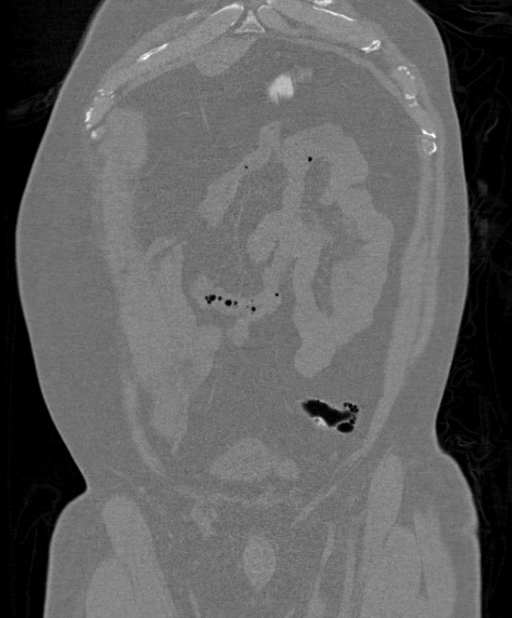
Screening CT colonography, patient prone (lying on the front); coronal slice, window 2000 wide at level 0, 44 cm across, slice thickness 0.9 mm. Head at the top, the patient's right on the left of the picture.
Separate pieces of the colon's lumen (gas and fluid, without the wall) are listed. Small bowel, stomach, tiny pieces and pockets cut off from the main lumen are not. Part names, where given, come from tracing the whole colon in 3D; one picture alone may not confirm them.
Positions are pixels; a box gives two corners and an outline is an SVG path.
The open lumen of the colon shows in 3 places.
1. Loop of colon, on the patient's left: x1=268 y1=74 x2=296 y2=100; 1.8 cm wide; fluid fills about 80%, tagged bright, near 420 HU, fluid at x1=268 y1=77 x2=295 y2=97.
2. Loop of colon, on the patient's left: outline M309 401H318L319 403L326 405L330 410H335L341 414L348 413V416L330 424L321 415L313 414L311 411L307 409L305 405Z; 1.2 cm wide; gas-filled; some tagged residue lies along the wall.
3. Loop of colon, on the patient's left: x1=339 y1=420 x2=353 y2=431; 0.8 cm wide; gas only.